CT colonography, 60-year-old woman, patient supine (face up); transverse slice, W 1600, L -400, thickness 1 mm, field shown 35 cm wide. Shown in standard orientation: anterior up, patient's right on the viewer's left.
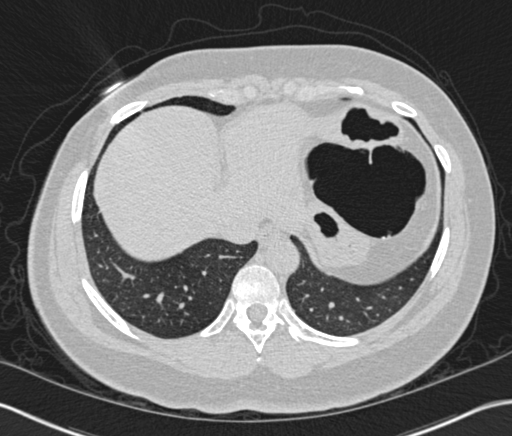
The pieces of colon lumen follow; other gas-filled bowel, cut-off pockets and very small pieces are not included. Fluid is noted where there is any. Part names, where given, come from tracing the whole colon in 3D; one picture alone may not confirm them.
Pixels: a box is [left, top, right, bottom], an outline [x, y, x, y, ...], a point [x, y].
The slice lies about 22 cm above the top of the iliac crests. Colon lumen: one piece.
Left colic (splenic) flexure, on the patient's left, at [307, 143, 424, 236]: 4.7 cm wide.